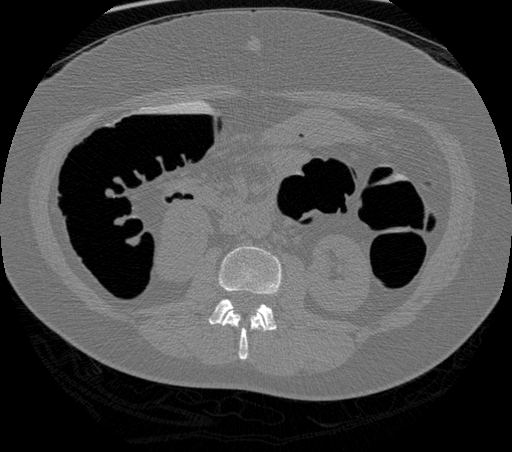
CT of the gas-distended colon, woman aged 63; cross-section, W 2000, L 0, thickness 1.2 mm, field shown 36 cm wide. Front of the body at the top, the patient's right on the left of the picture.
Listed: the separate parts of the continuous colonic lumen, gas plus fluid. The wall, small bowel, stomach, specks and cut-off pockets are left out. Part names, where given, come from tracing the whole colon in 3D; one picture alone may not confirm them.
In pixels: boxes by their left, top, right and bottom edges, outlines as x,y pairs in turn, points as (x, y).
The fluid lies against the anterior wall of the bowel, so the patient is prone (face down).
The slice lies about 7 cm above the iliac crests. The open lumen of the colon shows in 5 places.
1. Transverse colon running into the right colic (hepatic) flexure, on the patient's right: outline (186,101,202,101,215,113,213,142,203,155,194,161,182,152,183,165,171,170,156,155,161,172,152,179,134,168,139,184,129,187,115,175,111,180,123,190,104,189,107,198,124,197,130,205,114,225,141,222,124,242,134,247,146,232,153,241,144,288,130,298,116,296,70,240,59,206,62,166,84,139,115,128,131,111); 3.6 cm wide; fluid fills about 5%, contrast-tagged, about 320 HU, up to 12 mm deep, fluid at (l=126, t=101, r=215, b=117).
2. Sigmoid colon, on the patient's left: (l=278, t=159, r=354, b=219); 3.1 cm wide; gas-filled, no fluid.
3. Transverse colon, on the patient's left: (l=358, t=175, r=423, b=229); 3.0 cm wide; a little fluid, tagged (340 HU), up to 5 mm deep, fluid at (l=395, t=175, r=405, b=181).
4. Transverse colon, on the patient's left: (l=369, t=168, r=391, b=183); 0.8 cm wide; no fluid.
5. Descending colon, on the patient's left: (l=370, t=232, r=425, b=287); 3.5 cm wide; filled with gas.